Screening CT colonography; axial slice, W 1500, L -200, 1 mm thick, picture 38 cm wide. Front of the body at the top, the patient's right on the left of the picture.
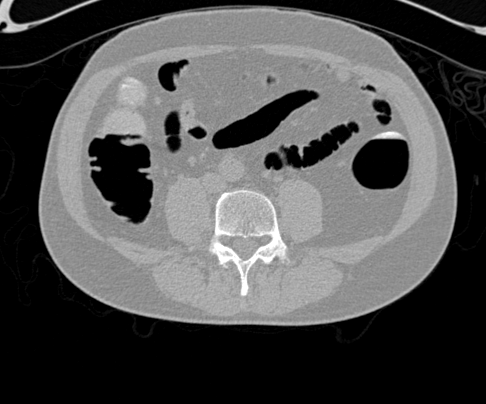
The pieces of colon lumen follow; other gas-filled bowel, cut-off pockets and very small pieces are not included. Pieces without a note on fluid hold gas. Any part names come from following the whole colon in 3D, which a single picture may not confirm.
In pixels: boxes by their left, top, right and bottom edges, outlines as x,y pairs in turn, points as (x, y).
The fluid lies against the anterior wall of the bowel, so the patient is prone (lying on the front).
The slice lies at the top of the iliac crests. Colon lumen: 2 pieces.
1. Loop of colon, on the patient's right: (l=89, t=134, r=152, b=222); 3.3 cm wide.
2. Loop of colon, on the patient's left: (l=353, t=132, r=407, b=188); 3.9 cm wide; 10% of it is fluid, contrast-tagged, about 340 HU, up to 7 mm deep, fluid at (l=373, t=132, r=404, b=140).